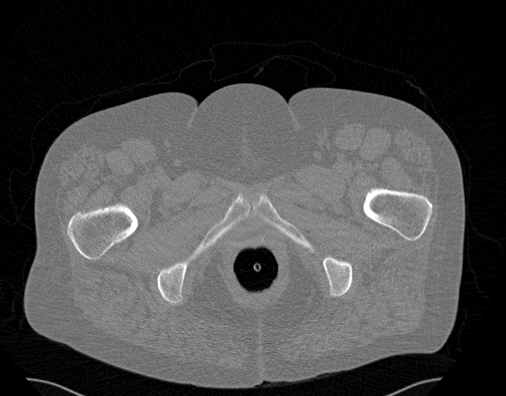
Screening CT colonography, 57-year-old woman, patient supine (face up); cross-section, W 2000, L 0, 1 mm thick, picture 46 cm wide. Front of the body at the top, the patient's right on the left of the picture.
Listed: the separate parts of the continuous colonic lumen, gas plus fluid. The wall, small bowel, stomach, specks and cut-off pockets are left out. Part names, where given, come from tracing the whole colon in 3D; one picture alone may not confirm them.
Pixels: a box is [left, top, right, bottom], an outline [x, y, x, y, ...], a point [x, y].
Level: about 19 cm below the top of the iliac crests. Colon lumen: one piece.
| Part | Side | Place | Width | Content |
| --- | --- | --- | --- | --- |
| rectum | near the midline | [234, 248, 277, 290] | 3.6 cm | gas only |
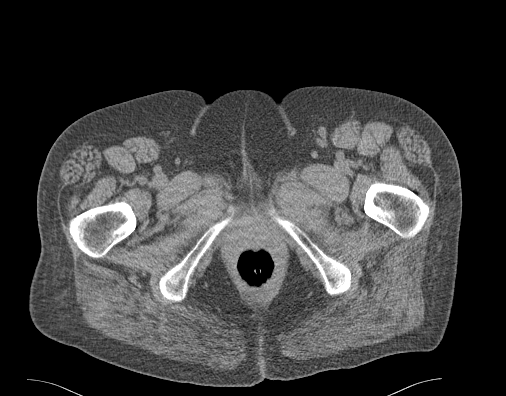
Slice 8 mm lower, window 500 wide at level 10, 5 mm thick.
Colon lumen: one piece.
| Part | Side | Place | Width | Content |
| --- | --- | --- | --- | --- |
| rectum | near the midline | [239, 252, 272, 284] | 2.2 cm | filled with gas |
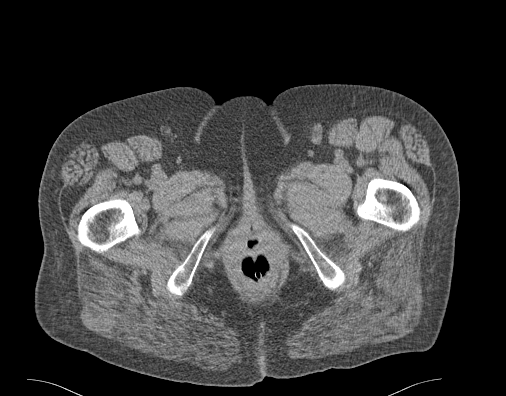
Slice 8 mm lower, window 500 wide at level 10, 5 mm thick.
One piece of colon lumen.
| Part | Side | Place | Width | Content |
| --- | --- | --- | --- | --- |
| rectum | near the midline | outline [259, 258, 265, 262, 265, 270, 262, 273, 257, 268, 253, 272, 253, 276, 245, 273, 243, 269, 244, 262, 250, 260, 252, 266, 254, 267, 257, 265, 257, 261] | 0.9 cm | filled with gas |